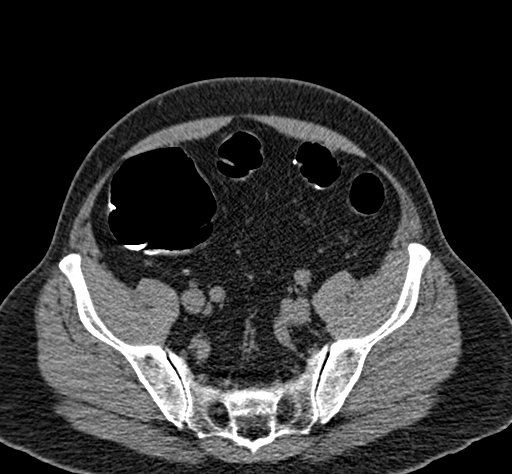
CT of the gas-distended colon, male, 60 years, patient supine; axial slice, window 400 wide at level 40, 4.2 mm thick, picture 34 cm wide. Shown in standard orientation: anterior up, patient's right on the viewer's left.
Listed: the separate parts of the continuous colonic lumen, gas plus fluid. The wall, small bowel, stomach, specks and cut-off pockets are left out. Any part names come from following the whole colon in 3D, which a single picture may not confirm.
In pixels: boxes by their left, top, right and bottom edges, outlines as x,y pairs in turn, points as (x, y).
Level: about 6 cm below the top of the iliac crests. Colon lumen: 4 pieces.
1. Loop of colon, on the patient's right: (l=110, t=149, r=214, b=253); 5.7 cm wide; under 5% fluid, about 140 HU, up to 5 mm deep, fluid at (l=125, t=242, r=144, b=249) and (l=147, t=247, r=183, b=253).
2. Loop of colon, near the midline: (l=219, t=134, r=259, b=176); 1.8 cm wide; gas-filled, no fluid.
3. Loop of colon, on the patient's left: outline (306,144,323,148,328,153,327,160,329,162,335,162,329,173,331,175,337,171,337,174,327,184,320,184,312,181,303,173,302,170,305,166,305,162,298,158,298,154,300,149); 1.7 cm wide; filled with gas.
4. Loop of colon, on the patient's left: (l=352, t=175, r=382, b=212); 1.9 cm wide; gas only.